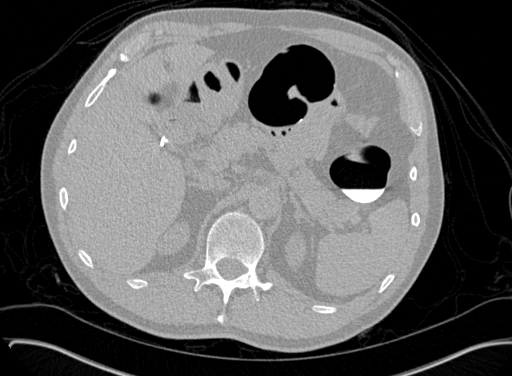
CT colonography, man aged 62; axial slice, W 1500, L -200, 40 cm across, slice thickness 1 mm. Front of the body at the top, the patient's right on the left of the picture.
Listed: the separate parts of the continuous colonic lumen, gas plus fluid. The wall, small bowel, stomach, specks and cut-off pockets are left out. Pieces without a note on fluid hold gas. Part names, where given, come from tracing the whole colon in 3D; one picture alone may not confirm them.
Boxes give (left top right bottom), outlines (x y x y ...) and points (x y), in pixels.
Patient supine (lying on the back): fluid settles along the back wall.
Height: about 15 cm above the iliac crests. 2 separate pieces of colon lumen.
| Part | Side | Place | Width | Content |
| --- | --- | --- | --- | --- |
| transverse colon | on the patient's left | (249 45 333 125) | 3.2 cm | gas |
| descending colon near the splenic flexure | on the patient's left | (330 146 389 202) | 3.1 cm | fluid fills about 20%, tagged (1250 HU), up to 12 mm deep, fluid at (341 187 383 202) |